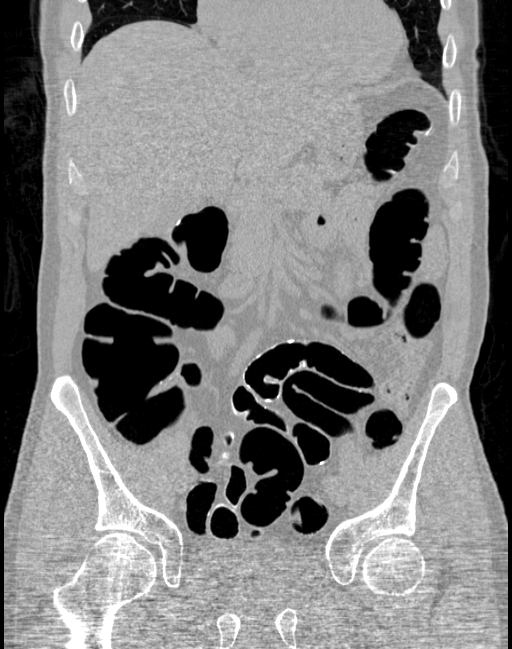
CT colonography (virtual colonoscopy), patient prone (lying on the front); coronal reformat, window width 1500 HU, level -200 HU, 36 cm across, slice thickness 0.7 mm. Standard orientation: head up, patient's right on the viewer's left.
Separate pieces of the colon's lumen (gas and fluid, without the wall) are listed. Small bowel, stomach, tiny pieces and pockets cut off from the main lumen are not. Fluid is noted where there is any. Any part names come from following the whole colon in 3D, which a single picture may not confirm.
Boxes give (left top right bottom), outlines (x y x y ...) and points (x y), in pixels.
10 separate pieces of colon lumen.
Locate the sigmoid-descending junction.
On the patient's left, (366 411 401 448), 2.0 cm wide.
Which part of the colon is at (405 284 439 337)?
Descending colon, 2.3 cm wide.
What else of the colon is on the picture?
Cecum, on the patient's right, outline (102 303 166 325 170 334 152 336 152 341 157 346 172 345 178 353 174 368 144 398 176 387 181 391 183 408 143 443 127 439 117 428 126 411 112 420 104 416 95 392 99 379 91 377 83 363 85 339 107 345 114 341 112 336 85 331 88 312), 4.1 cm wide.
Transverse colon, on the patient's right, outline (147 238 165 242 178 261 175 263 162 250 160 253 169 266 157 260 142 275 171 276 169 294 177 280 182 280 196 288 195 300 202 291 213 296 221 303 222 313 212 328 173 324 169 318 122 306 105 293 103 282 109 276 106 269 113 256 120 256 123 250), 2.7 cm wide.
Transverse colon near the hepatic flexure, on the patient's right, (172 207 227 271), 3.0 cm wide.
Sigmoid colon, near the midline, outline (256 428 271 429 291 443 303 468 297 487 285 491 289 499 284 502 283 510 264 526 247 521 241 512 242 502 248 494 257 493 256 484 279 472 273 467 258 474 251 460 242 461 243 438), 2.6 cm wide.
Sigmoid colon, on the patient's left, outline (304 497 310 498 320 507 323 506 327 514 322 526 310 532 299 531 295 528 295 525 298 525 299 527 302 526 302 516 298 506 296 506 292 511 295 502), 1.6 cm wide.
Transverse colon, on the patient's left, (348 296 382 325), 1.9 cm wide.
Descending colon running into the splenic flexure, on the patient's left, outline (404 110 424 114 429 133 426 133 425 129 414 128 411 134 415 142 404 143 409 148 401 158 403 165 398 170 387 168 384 171 390 176 387 179 377 179 366 164 366 142 390 114), 2.6 cm wide, almost all gas.
Transverse colon, on the patient's left, (370 189 427 302), 3.0 cm wide.